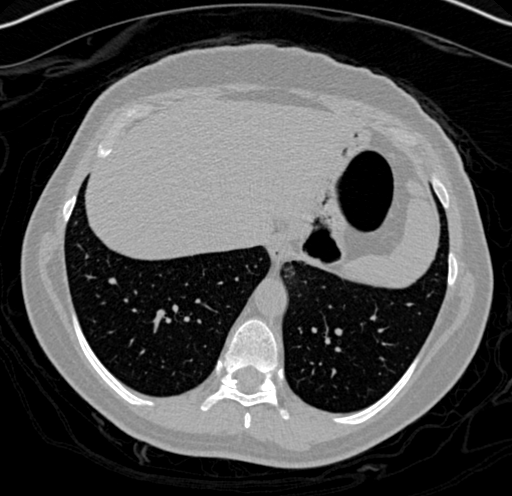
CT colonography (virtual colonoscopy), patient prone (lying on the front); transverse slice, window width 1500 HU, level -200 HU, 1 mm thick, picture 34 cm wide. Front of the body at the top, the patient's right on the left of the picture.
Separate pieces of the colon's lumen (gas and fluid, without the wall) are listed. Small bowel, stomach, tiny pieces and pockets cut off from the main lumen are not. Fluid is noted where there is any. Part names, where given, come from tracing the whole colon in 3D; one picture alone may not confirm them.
Boxes give (left top right bottom), outlines (x y x y ...) and points (x y), in pixels.
Level: about 19 cm above the top of the iliac crests. One piece of colon lumen.
1. Splenic flexure, on the patient's left: (338 151 392 230); 3.6 cm wide.